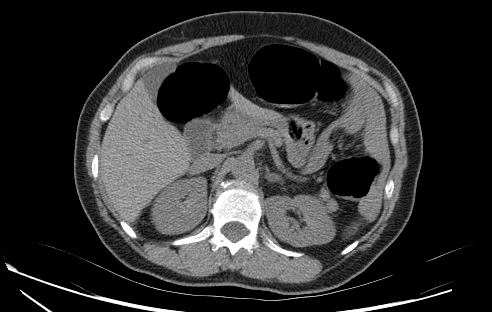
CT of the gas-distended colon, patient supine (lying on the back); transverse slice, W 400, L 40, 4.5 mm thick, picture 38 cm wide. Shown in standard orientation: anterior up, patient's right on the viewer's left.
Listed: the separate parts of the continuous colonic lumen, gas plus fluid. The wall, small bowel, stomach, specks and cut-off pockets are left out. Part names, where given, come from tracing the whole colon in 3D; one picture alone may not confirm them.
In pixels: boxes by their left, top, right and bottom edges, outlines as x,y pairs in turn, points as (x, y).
Level: about 13 cm above the iliac crests. Colon lumen: 3 pieces.
| Part | Side | Place | Width | Content |
| --- | --- | --- | --- | --- |
| hepatic flexure | on the patient's right | (l=159, t=64, r=227, b=119) | 3.8 cm | filled with gas |
| transverse colon | on the patient's left | (l=250, t=45, r=340, b=102) | 4.3 cm | gas only |
| descending colon | on the patient's left | (l=328, t=159, r=374, b=196) | 2.6 cm | gas-filled, no fluid |